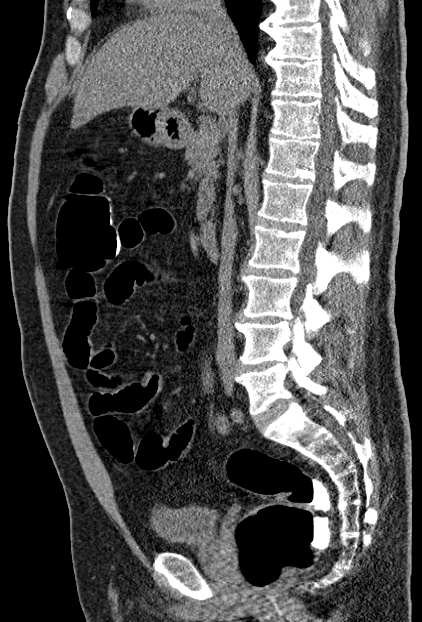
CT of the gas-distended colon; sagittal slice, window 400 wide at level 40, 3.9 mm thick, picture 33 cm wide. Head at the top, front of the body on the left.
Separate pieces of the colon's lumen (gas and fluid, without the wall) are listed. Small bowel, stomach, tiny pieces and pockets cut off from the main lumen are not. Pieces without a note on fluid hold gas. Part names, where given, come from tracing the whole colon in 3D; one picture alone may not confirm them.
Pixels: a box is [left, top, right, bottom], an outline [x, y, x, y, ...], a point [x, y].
The fluid lies against the posterior wall of the bowel, so the patient is supine.
The plane lies in the midline. The open lumen of the colon shows in 4 places.
Transverse colon at [58, 198, 115, 270]: 4.0 cm wide, gas-filled; some tagged residue lies along the wall. Transverse colon at [73, 175, 99, 192]: 1.3 cm wide. Upper rectum or lowest sigmoid colon at outline [244, 451, 294, 467, 301, 478, 321, 484, 325, 489, 327, 502, 312, 502, 294, 497, 290, 499, 296, 491, 292, 487, 271, 493, 257, 491, 239, 483, 231, 474, 230, 462, 235, 455]: 2.8 cm wide, 10% of it is fluid, tagged bright, near 860 HU, up to 14 mm deep, fluid at [310, 480, 327, 502]. Rectum at outline [274, 506, 326, 517, 327, 543, 305, 541, 303, 544, 310, 556, 314, 553, 315, 560, 307, 565, 279, 563, 273, 579, 256, 584, 246, 576, 241, 563, 238, 527, 256, 519, 260, 510]: 4.3 cm wide, 10% of it is fluid, contrast-tagged, about 880 HU, up to 16 mm deep, fluid at [310, 516, 329, 543].